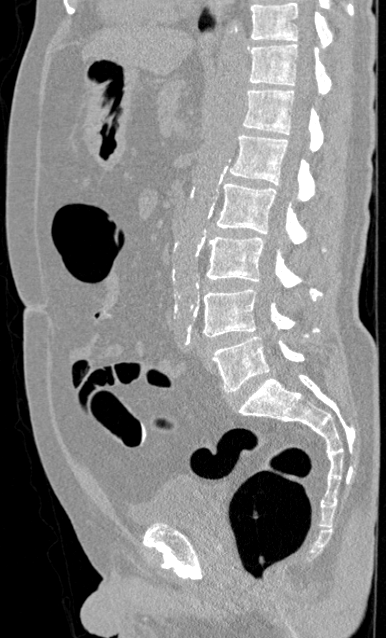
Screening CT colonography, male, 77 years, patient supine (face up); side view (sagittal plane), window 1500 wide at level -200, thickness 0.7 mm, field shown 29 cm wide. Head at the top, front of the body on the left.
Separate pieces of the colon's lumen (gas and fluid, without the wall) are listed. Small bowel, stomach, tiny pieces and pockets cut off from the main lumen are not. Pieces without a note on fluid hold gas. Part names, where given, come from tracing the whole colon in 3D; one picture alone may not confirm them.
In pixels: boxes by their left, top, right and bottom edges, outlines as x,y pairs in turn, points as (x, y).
The plane lies in the midline. Colon lumen: 5 pieces.
1. Loop of colon: (l=52, t=204, r=123, b=282); 4.3 cm wide.
2. Loop of colon: outline (100,391,111,393,126,411,139,422,140,440,138,444,127,445,119,435,112,432,93,414,91,403,95,394); 2.1 cm wide; gas-filled; some tagged residue lies along the wall.
3. Loop of colon: outline (234,429,244,429,251,432,256,439,255,445,240,450,233,467,227,474,214,479,197,474,191,467,193,454,198,449,206,448,213,456,216,455,217,446,222,436); 1.9 cm wide.
4. Rectum: (l=229, t=471, r=310, b=577); 5.8 cm wide.
5. Loop of colon: (l=271, t=448, r=310, b=476); 1.9 cm wide.